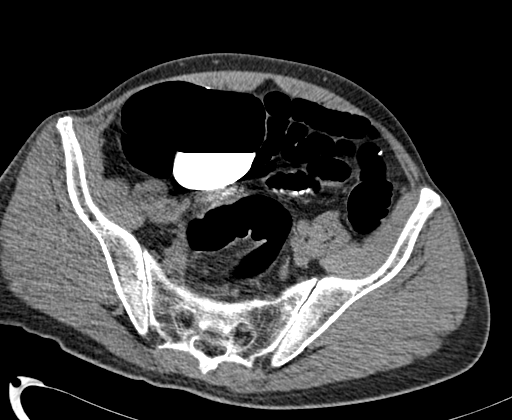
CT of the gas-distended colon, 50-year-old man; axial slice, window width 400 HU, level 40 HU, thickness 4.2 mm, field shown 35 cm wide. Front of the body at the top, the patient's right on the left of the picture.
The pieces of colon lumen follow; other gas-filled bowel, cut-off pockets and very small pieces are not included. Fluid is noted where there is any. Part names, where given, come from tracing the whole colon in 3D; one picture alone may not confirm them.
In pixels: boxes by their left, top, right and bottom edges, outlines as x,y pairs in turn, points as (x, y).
Patient supine (lying on the back): fluid settles along the posterior wall.
Height: about 8 cm below the iliac crests. 5 separate pieces of colon lumen.
1. Stretch from the ascending colon to the cecum, on the patient's right: (l=123, t=82, r=263, b=188); 5.7 cm wide; about 20% fluid, tagged bright, near 2110 HU, up to 27 mm deep, fluid at (l=179, t=150, r=252, b=188).
2. Sigmoid colon near the rectum, near the midline: outline (250,198,274,202,289,219,288,229,267,263,257,268,250,263,256,252,269,241,265,236,254,238,252,227,248,227,243,235,235,234,218,247,194,247,190,238,194,223,205,219,212,211); 2.4 cm wide.
3. Sigmoid colon, on the patient's left: (l=348, t=180, r=390, b=230); 2.4 cm wide.
4. Sigmoid colon, on the patient's left: (l=361, t=147, r=378, b=158); 0.7 cm wide.
5. Sigmoid colon, on the patient's left: (l=362, t=159, r=383, b=177); 0.8 cm wide.